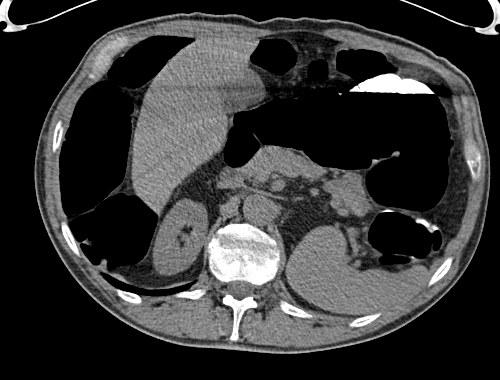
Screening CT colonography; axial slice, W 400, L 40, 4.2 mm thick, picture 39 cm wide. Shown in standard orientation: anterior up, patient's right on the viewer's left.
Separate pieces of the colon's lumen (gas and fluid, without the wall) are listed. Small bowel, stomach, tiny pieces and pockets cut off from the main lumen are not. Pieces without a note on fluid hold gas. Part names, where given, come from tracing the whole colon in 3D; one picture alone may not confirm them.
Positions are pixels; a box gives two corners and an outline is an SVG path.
The fluid lies against the front wall of the bowel, so the patient is prone.
Height: about 12 cm above the iliac crests. 6 separate pieces of colon lumen.
Colon, on the patient's right, at x1=61 y1=84 x2=132 y2=214: 5.0 cm wide. Colon, on the patient's right, at x1=71 y1=217 x2=87 y2=240: 1.1 cm wide. Colon, on the patient's right, at x1=95 y1=196 x2=156 y2=265: 4.3 cm wide. Colon, on the patient's right, at outline M155 37L192 40L180 46L152 76L138 85L118 82L109 75L116 61L124 58L142 42Z: 2.6 cm wide. Colon, on the patient's left, at outline M382 74L424 84L443 110L451 143L445 156L444 187L432 205L408 208L380 202L371 194L368 175L379 165L398 160L402 155L398 147L387 154L371 156L369 163L361 167L323 165L301 146L264 142L243 118L257 148L240 164L228 161L226 148L238 113L328 93L341 97L366 79Z: 5.8 cm wide, fluid fills about 5%, tagged bright, near 1060 HU, up to 17 mm deep, fluid at x1=352 y1=74 x2=431 y2=95. Colon, on the patient's left, at x1=369 y1=213 x2=428 y2=255: 2.9 cm wide, gas-filled; some tagged residue lies along the wall.